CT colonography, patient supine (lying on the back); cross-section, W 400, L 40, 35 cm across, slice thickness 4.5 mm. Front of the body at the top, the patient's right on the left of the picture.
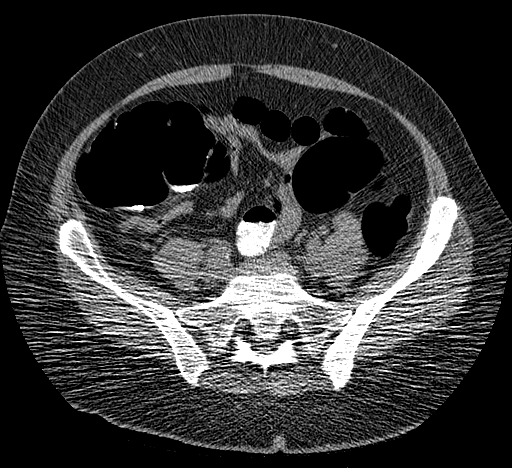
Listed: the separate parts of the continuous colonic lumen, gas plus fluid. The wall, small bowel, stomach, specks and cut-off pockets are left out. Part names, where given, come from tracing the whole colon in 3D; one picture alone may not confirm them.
Boxes give (left top right bottom), outlines (x y x y ...) and points (x y), in pixels.
The slice lies about 4 cm below the top of the iliac crests. 4 separate pieces of colon lumen.
1. Colonic loop, on the patient's right: (77 103 212 209); 4.8 cm wide; a little fluid, tagged (320 HU), up to 7 mm deep, fluid at (172 182 196 191) and (128 203 146 209).
2. Colonic loop, on the patient's right: (210 147 224 168); 0.6 cm wide; gas-filled, no fluid.
3. Colonic loop, on the patient's left: (293 139 379 210); 3.6 cm wide; filled with gas.
4. Colonic loop, on the patient's left: outline (400 199 409 204 407 212 401 218 405 225 403 231 399 233 397 230 393 232 396 233 393 235 394 237 388 250 378 251 373 249 365 237 363 229 366 210 371 206 379 206 390 216 393 213 395 202); 2.1 cm wide; gas-filled, no fluid.